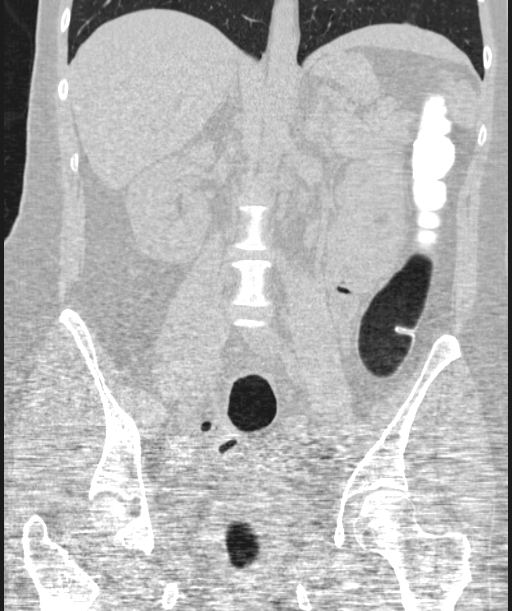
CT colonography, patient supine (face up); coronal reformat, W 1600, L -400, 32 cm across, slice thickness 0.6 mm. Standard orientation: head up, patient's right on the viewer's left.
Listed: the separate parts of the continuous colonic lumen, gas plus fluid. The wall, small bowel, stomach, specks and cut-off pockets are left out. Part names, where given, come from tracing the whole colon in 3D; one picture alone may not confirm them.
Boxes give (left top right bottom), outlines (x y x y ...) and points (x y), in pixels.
The open lumen of the colon shows in 4 places.
Rectum, near the midline, at outline (241 524 241 528 247 529 243 530 243 532 246 534 252 534 252 541 256 543 254 545 257 547 249 550 255 551 252 552 254 555 250 556 249 558 236 559 236 561 245 561 245 563 242 565 236 565 232 563 233 560 231 559 233 556 231 555 233 554 228 549 229 547 227 540 229 537 229 532 234 528 231 527 240 526): 1.4 cm wide, filled with gas. Upper rectum or lowest sigmoid colon, near the midline, at (228 375 275 430): 2.9 cm wide, gas only. Descending colon near the sigmoid colon, on the patient's left, at outline (415 256 429 263 416 326 411 331 399 328 399 324 393 327 401 332 398 337 413 334 409 349 393 370 375 373 367 368 359 354 363 315 373 297): 2.7 cm wide, a trace of fluid. Descending colon near the splenic flexure, on the patient's left, at (412 96 454 246): 2.5 cm wide, fluid-filled, almost no gas, contrast-tagged, about 1200 HU.